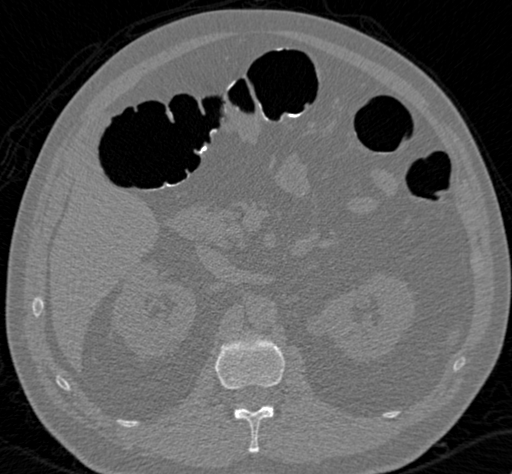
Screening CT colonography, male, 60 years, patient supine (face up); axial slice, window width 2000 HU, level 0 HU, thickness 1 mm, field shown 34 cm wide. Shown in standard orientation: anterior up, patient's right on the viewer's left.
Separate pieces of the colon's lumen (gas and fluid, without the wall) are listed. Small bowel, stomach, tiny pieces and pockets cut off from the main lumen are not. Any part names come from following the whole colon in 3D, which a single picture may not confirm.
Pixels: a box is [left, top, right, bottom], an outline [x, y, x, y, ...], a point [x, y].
Level: about 11 cm above the iliac crests. 5 separate pieces of colon lumen.
| Part | Side | Place | Width | Content |
| --- | --- | --- | --- | --- |
| colonic loop | on the patient's right | [99, 94, 221, 190] | 4.9 cm | under 5% fluid, tagged (430 HU), up to 5 mm deep, fluid at [163, 181, 175, 187] |
| colonic loop | near the midline | outline [240, 79, 244, 81, 248, 94, 252, 101, 252, 111, 246, 111, 243, 108, 242, 109, 239, 105, 233, 103, 230, 99, 229, 91] | 1.3 cm | gas-filled, no fluid |
| colonic loop | near the midline | [247, 50, 317, 119] | 3.9 cm | gas-filled; some tagged residue lies along the wall |
| colonic loop | on the patient's left | [355, 96, 412, 150] | 3.2 cm | gas only |
| colonic loop | on the patient's left | [406, 152, 450, 199] | 2.2 cm | no fluid |